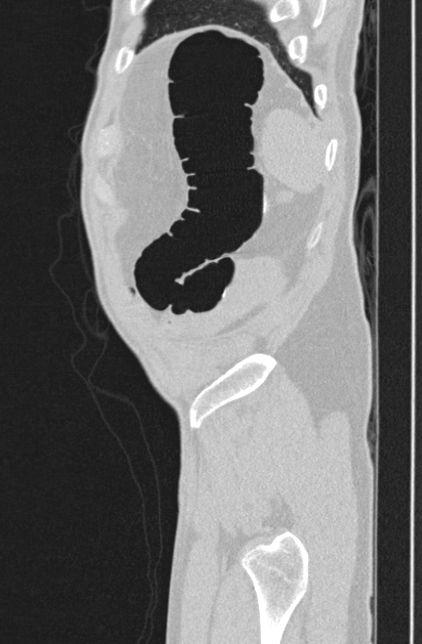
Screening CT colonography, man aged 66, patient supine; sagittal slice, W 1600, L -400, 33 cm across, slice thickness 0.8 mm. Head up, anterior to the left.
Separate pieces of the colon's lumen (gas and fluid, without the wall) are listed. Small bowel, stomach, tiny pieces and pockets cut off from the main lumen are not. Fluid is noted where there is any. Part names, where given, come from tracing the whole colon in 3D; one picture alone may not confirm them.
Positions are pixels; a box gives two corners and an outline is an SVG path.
The plane lies 13 cm left of the midline. One piece of colon lumen.
Loop of colon at outline M207 31L254 47L262 63L256 98L243 104L251 111L253 162L246 169L265 183L266 211L236 249L206 257L174 278L182 286L210 263L229 258L233 265L211 308L176 313L171 303L158 309L145 300L135 269L147 247L165 233L173 236L170 229L185 219V210L201 211L188 206L189 190L198 187L188 183L196 174L184 170L189 158H181L175 144L174 120L185 117L172 110L169 69L179 44Z: 6.3 cm wide, a little fluid, about 170 HU, up to 4 mm deep, fluid at x1=262 y1=181 x2=266 y2=213.